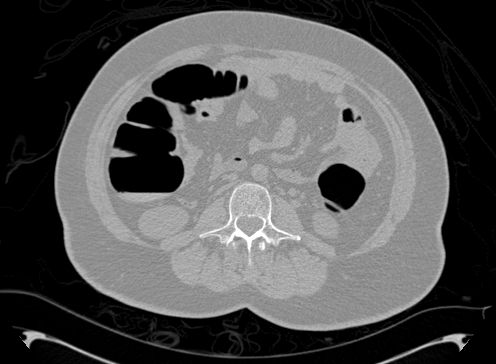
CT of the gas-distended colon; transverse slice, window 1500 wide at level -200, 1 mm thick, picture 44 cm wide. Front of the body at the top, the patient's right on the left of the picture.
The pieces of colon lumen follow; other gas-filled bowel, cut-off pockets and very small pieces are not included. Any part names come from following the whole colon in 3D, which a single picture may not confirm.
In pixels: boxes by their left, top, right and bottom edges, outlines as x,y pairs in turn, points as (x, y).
Patient supine: fluid settles along the back wall.
Height: about 5 cm above the top of the iliac crests. 4 separate pieces of colon lumen.
1. Ascending colon, on the patient's right: (l=109, t=97, r=183, b=200); 4.3 cm wide; about 5% fluid, not tagged, about 90 HU, up to 9 mm deep, fluid at (l=118, t=191, r=170, b=200).
2. Transverse colon, on the patient's right: outline (197,64,210,69,214,77,217,72,223,77,227,71,233,73,236,77,234,90,226,95,204,96,201,99,191,100,189,105,194,111,190,113,186,112,187,108,183,103,154,93,152,84,155,80,176,68); 3.1 cm wide; no fluid.
3. Transverse colon, near the midline: (l=240, t=76, r=246, b=87); 0.6 cm wide; filled with gas.
4. Descending colon, on the patient's left: (l=318, t=164, r=364, b=208); 3.3 cm wide; gas-filled, no fluid.